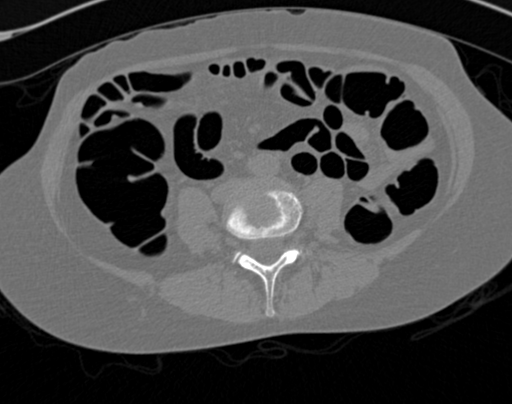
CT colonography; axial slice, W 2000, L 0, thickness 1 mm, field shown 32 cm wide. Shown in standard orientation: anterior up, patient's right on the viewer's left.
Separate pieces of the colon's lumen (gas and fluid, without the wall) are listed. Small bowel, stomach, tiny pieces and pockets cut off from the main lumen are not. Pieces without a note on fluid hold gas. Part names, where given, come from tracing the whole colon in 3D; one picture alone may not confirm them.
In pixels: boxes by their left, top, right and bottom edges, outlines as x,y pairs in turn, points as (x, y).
The fluid lies against the anterior wall of the bowel, so the patient is prone (face down).
The slice lies at the top of the iliac crests. Colon lumen: 6 pieces.
1. Ascending colon near the cecum, on the patient's right: (l=77, t=119, r=167, b=246); 3.1 cm wide.
2. Ascending colon, on the patient's right: (l=141, t=235, r=165, b=254); 0.8 cm wide.
3. Transverse colon, on the patient's left: outline (358,65,382,67,386,72,384,83,387,85,392,77,403,83,401,93,387,101,377,116,371,116,368,109,362,114,355,112,345,103,341,78,339,100,332,100,326,93,328,83,338,76,341,70); 2.7 cm wide; fluid fills about 15%, untagged (20 HU), fluid at (l=338, t=65, r=386, b=83).
4. Descending colon, on the patient's left: (l=345, t=205, r=391, b=242); 1.9 cm wide.
5. Transverse colon, on the patient's left: (l=381, t=101, r=427, b=149); 2.4 cm wide.
6. Descending colon near the sigmoid colon, on the patient's left: outline (424,159,430,160,436,169,434,192,427,202,416,207,411,213,403,214,387,193,386,188,393,185,398,189,400,187,398,177,403,172,409,172); 2.2 cm wide.
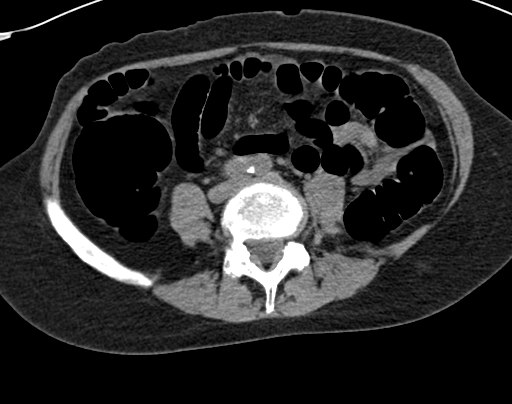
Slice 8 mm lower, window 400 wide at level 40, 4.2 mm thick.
The open lumen of the colon shows in 5 places.
1. Ascending colon near the cecum, on the patient's right: (l=74, t=115, r=169, b=224); 4.1 cm wide.
2. Ascending colon, on the patient's right: (l=123, t=218, r=152, b=237); 1.0 cm wide.
3. Transverse colon, on the patient's left: (l=342, t=78, r=356, b=99); 0.8 cm wide.
4. Descending colon near the sigmoid colon, on the patient's left: outline (421,147,431,150,440,168,441,180,436,193,427,202,418,198,417,209,410,215,404,217,396,210,399,221,392,227,381,212,382,227,373,222,365,237,355,236,345,221,347,209,367,192,379,199,377,188,383,190,387,181,402,185,401,177,414,177,416,174,411,167,400,171,399,165); 1.7 cm wide.
5. Transverse colon, on the patient's left: outline (365,74,392,76,404,84,407,90,398,100,403,103,410,98,408,102,416,106,423,122,422,129,414,139,393,145,391,138,383,138,378,134,376,124,388,107,381,104,374,115,369,116,358,106,358,92); 2.4 cm wide.
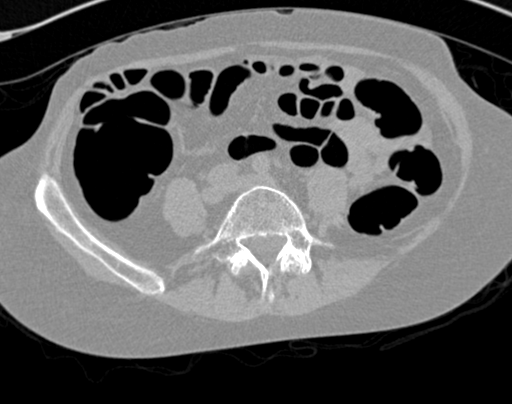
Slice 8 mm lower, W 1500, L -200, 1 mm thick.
Colon lumen: 5 pieces.
1. Stretch from the ascending colon to the cecum, on the patient's right: (l=74, t=92, r=171, b=220); 4.5 cm wide.
2. Cecum, on the patient's right: (l=151, t=71, r=183, b=97); 1.6 cm wide.
3. Descending colon, on the patient's left: (l=348, t=186, r=416, b=234); 2.3 cm wide.
4. Transverse colon, on the patient's left: outline (365,80,386,81,397,86,419,113,420,125,417,130,393,137,384,136,375,122,382,116,381,113,363,104,356,95,357,85); 2.3 cm wide.
5. Junction of the sigmoid and descending colon, on the patient's left: outline (416,146,430,151,438,162,441,174,440,183,434,191,428,194,417,191,418,186,414,179,407,180,397,175,400,167,399,161,392,169,389,163,393,154,400,151,412,152); 2.0 cm wide.